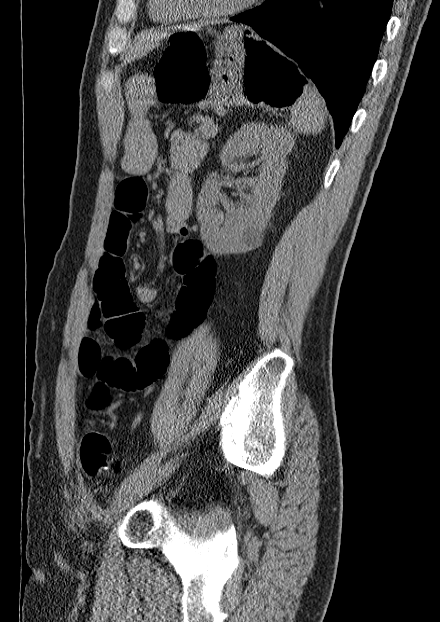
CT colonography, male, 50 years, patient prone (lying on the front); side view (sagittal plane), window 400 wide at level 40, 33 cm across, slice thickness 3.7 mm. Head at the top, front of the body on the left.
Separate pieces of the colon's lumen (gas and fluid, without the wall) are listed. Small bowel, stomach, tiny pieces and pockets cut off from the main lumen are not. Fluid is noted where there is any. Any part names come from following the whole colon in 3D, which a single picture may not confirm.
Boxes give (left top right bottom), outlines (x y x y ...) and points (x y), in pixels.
The plane lies 7 cm left of the midline. 2 separate pieces of colon lumen.
| Part | Place | Width |
| --- | --- | --- |
| sigmoid colon | (82 434 108 472) | 1.4 cm |
| transverse colon near the splenic flexure | (155 33 209 101) | 3.5 cm |